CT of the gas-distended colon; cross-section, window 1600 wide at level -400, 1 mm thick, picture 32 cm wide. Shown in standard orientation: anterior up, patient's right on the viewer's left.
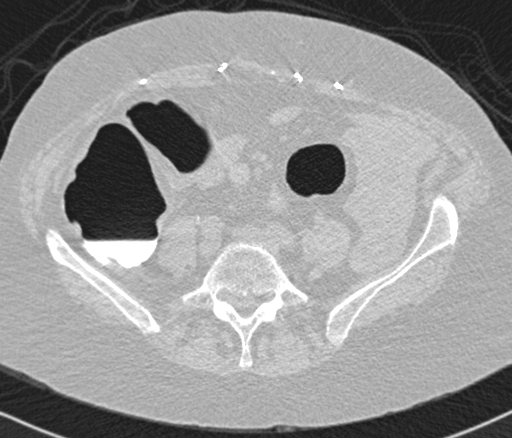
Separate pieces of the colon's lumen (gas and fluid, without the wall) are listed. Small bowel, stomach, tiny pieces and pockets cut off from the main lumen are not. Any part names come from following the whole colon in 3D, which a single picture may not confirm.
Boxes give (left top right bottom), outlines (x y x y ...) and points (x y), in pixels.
Patient supine (lying on the back): fluid settles along the posterior wall.
Level: about 2 cm below the iliac crests. Colon lumen: 3 pieces.
Colonic loop, on the patient's right, at (65 124 165 267): 5.3 cm wide, fluid fills about 15%, tagged bright, near 910 HU, up to 19 mm deep, fluid at (85 237 156 267). Colonic loop, on the patient's right, at outline (164 101 179 108 204 132 208 149 202 162 192 170 179 170 142 135 127 114 138 104 158 105): 2.8 cm wide, gas only. Colonic loop, on the patient's left, at (287 145 344 195): 3.0 cm wide, filled with gas.